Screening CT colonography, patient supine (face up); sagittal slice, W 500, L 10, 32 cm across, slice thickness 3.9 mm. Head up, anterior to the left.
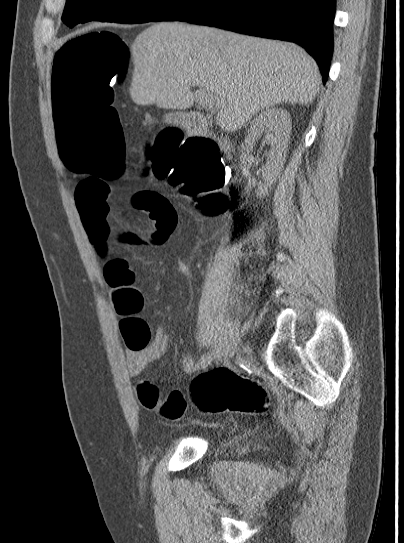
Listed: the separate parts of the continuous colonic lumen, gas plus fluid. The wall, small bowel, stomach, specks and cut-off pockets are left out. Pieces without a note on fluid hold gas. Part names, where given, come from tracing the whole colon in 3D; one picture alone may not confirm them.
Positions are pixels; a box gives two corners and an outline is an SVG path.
The plane lies 5 cm right of the midline. The open lumen of the colon shows in 4 places.
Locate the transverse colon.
x1=52 y1=33 x2=126 y2=177, 5.0 cm wide, gas-filled; some tagged residue lies along the wall.
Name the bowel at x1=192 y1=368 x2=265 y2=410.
Sigmoid colon near the rectum, 3.0 cm wide, gas-filled; some tagged residue lies along the wall.
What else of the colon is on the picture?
Hepatic flexure running into the ascending colon, outline M168 129L180 135L175 149L177 152L190 138L213 142L221 167L229 170L228 178H224L216 188L190 194L183 189L186 184L184 180L171 182L174 166L162 177L157 175L153 169V151L158 137Z, 3.4 cm wide, under 5% fluid, tagged bright, near 1540 HU, up to 5 mm deep, fluid at x1=224 y1=167 x2=229 y2=180.
Ascending colon near the hepatic flexure, x1=203 y1=196 x2=225 y2=213, 1.4 cm wide.